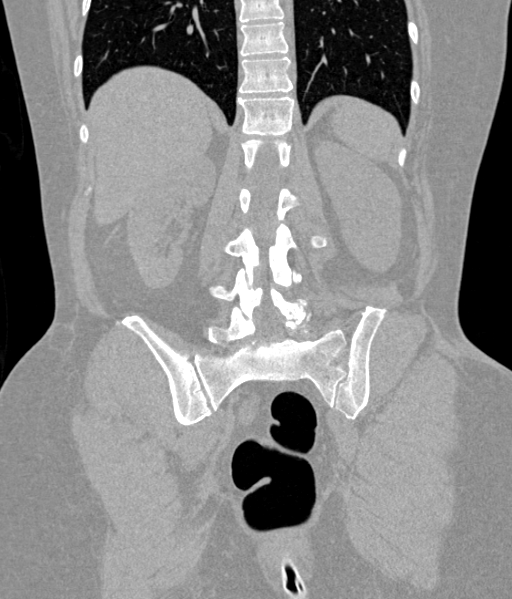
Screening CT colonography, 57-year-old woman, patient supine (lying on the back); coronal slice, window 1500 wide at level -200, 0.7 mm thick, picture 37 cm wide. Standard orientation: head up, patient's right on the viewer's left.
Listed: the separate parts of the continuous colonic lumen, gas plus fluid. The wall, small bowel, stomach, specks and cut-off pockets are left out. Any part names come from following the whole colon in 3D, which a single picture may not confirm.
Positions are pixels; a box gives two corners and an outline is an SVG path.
2 separate pieces of colon lumen.
1. Rectum near the sigmoid colon: x1=232 y1=441 x2=314 y2=529; 3.5 cm wide; gas only.
2. Upper rectum or lowest sigmoid colon: x1=271 y1=392 x2=315 y2=452; 2.6 cm wide; no fluid.